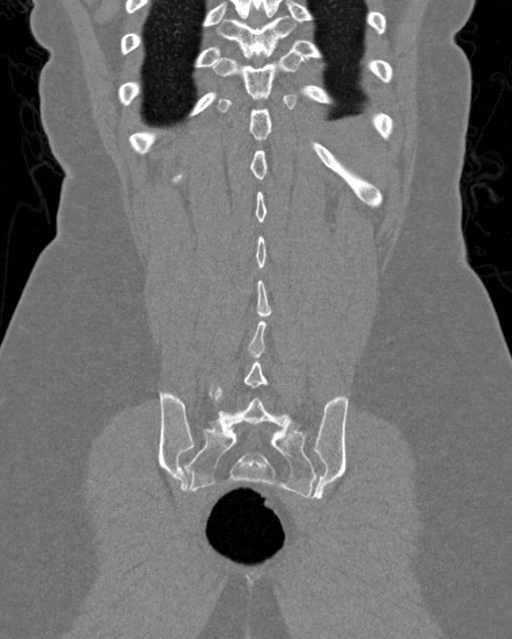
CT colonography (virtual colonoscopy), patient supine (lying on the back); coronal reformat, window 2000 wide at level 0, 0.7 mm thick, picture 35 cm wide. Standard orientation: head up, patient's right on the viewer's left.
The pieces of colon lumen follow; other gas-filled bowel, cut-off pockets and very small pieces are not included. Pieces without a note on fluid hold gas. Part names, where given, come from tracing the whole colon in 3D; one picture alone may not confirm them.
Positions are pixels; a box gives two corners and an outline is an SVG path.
Colon lumen: one piece.
1. Rectum, near the midline: x1=206 y1=488 x2=283 y2=562; 4.4 cm wide.